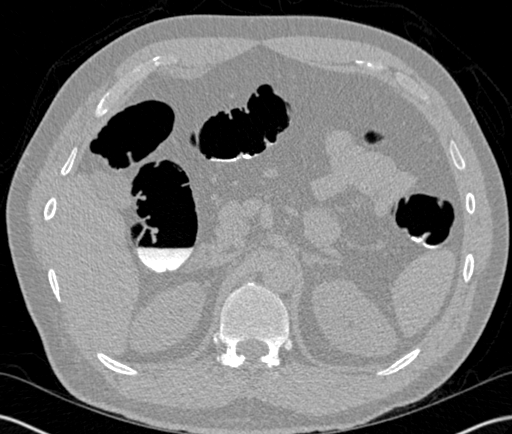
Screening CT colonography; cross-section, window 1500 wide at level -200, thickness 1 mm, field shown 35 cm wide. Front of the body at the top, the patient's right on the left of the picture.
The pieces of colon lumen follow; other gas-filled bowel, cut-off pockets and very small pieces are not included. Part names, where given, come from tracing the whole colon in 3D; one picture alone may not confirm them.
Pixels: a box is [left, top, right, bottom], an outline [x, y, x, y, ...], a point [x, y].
Position: supine (lying on the back), as the fluid layers on the posterior side.
The slice lies about 15 cm above the top of the iliac crests. The open lumen of the colon shows in 4 places.
Transverse colon, on the patient's right, at outline [146, 101, 164, 103, 173, 113, 171, 130, 154, 149, 137, 161, 128, 150, 125, 153, 128, 165, 117, 168, 109, 163, 106, 156, 91, 150, 91, 142, 98, 138, 112, 117]: 3.2 cm wide, gas-filled, no fluid. Right colic (hepatic) flexure, on the patient's right, at [132, 160, 196, 271]: 3.1 cm wide, fluid fills about 20%, tagged (590 HU), up to 19 mm deep, fluid at [138, 245, 192, 271]. Transverse colon, near the midline, at outline [263, 85, 268, 85, 284, 103, 287, 125, 276, 132, 273, 141, 264, 135, 264, 148, 252, 157, 234, 161, 214, 161, 206, 157, 200, 148, 204, 124, 219, 112, 227, 114, 230, 120, 233, 109, 241, 112, 243, 109, 248, 114, 249, 99, 253, 94, 258, 97, 257, 90]: 3.0 cm wide, fluid fills about 5%, tagged bright, near 460 HU, fluid at [228, 152, 254, 161] and [211, 156, 221, 161]. Descending colon, on the patient's left, at outline [418, 194, 436, 198, 435, 201, 441, 209, 445, 201, 452, 208, 453, 218, 448, 233, 433, 247, 425, 245, 431, 234, 430, 231, 414, 235, 406, 226, 400, 226, 396, 220, 401, 199, 406, 204, 411, 196]: 2.5 cm wide, gas-filled; some tagged residue lies along the wall.
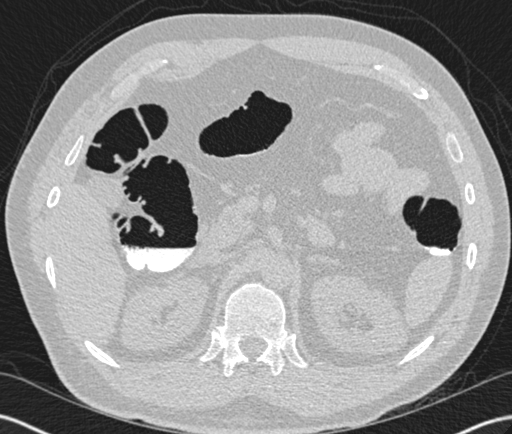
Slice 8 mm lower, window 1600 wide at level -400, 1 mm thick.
5 separate pieces of colon lumen.
Transverse colon, on the patient's right, at outline [130, 108, 146, 136, 147, 145, 144, 148, 138, 147, 135, 157, 126, 161, 118, 153, 114, 153, 112, 161, 119, 165, 114, 171, 107, 172, 88, 165, 87, 154, 90, 146, 97, 148, 102, 146, 100, 142, 93, 141, 96, 134, 113, 116]: 2.7 cm wide, gas-filled, no fluid. Right colic (hepatic) flexure running into the ascending colon, on the patient's right, at [120, 156, 196, 271]: 3.2 cm wide, 20% of it is fluid, contrast-tagged, about 600 HU, up to 19 mm deep, fluid at [123, 244, 194, 271]. Transverse colon, on the patient's right, at [139, 105, 167, 138]: 1.5 cm wide, no fluid. Transverse colon, near the midline, at outline [255, 91, 290, 108, 289, 121, 273, 141, 266, 148, 227, 156, 203, 150, 200, 135, 204, 129, 222, 118, 228, 118, 240, 107, 246, 110, 248, 106, 245, 104]: 3.0 cm wide, gas only. Descending colon, on the patient's left, at [403, 196, 460, 254]: 2.9 cm wide, fluid fills about 10%, tagged bright, near 810 HU, up to 7 mm deep, fluid at [424, 245, 450, 254].
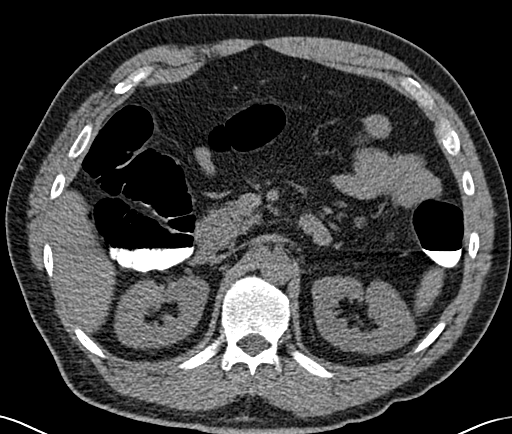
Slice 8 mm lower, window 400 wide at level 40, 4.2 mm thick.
6 separate pieces of colon lumen.
Transverse colon running into the right colic (hepatic) flexure, on the patient's right, at outline [130, 107, 147, 112, 151, 130, 139, 146, 125, 147, 123, 154, 128, 158, 110, 170, 123, 170, 149, 150, 150, 160, 158, 154, 154, 165, 167, 157, 181, 172, 185, 188, 181, 194, 189, 196, 188, 212, 160, 214, 154, 202, 128, 196, 126, 180, 112, 193, 102, 186, 101, 173, 93, 175, 84, 168, 96, 138, 103, 136, 102, 130, 117, 113]: 2.8 cm wide, no fluid. Right colic (hepatic) flexure running into the ascending colon, on the patient's right, at outline [105, 200, 115, 200, 127, 207, 118, 223, 130, 211, 134, 212, 126, 229, 138, 215, 138, 223, 145, 218, 150, 219, 168, 235, 191, 237, 191, 253, 161, 269, 143, 271, 123, 266, 111, 255, 113, 244, 95, 217, 98, 204]: 3.3 cm wide, about 40% fluid, contrast-tagged, about 560 HU, up to 19 mm deep, fluid at [110, 245, 192, 271]. Right colic (hepatic) flexure, on the patient's right, at [171, 216, 192, 230]: 0.9 cm wide, gas-filled, no fluid. Transverse colon, near the midline, at [212, 128, 227, 149]: 0.9 cm wide, gas-filled, no fluid. Transverse colon, near the midline, at [226, 106, 284, 149]: 2.5 cm wide, filled with gas. Descending colon, on the patient's left, at [415, 202, 462, 266]: 2.9 cm wide, fluid fills about 20%, tagged bright, near 1010 HU, up to 13 mm deep, fluid at [424, 248, 460, 266].